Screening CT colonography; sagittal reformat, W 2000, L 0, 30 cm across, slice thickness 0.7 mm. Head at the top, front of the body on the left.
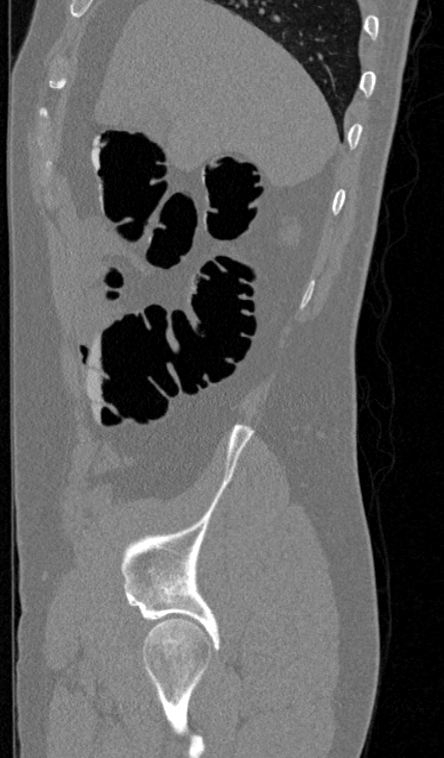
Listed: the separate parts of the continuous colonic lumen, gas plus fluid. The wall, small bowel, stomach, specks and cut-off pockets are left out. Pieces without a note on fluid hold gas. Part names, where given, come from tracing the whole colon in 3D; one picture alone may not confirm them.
Boxes give (left top right bottom), outlines (x y x y ...) and points (x y), in pixels.
The fluid lies against the anterior wall of the bowel, so the patient is prone.
The plane lies 10 cm right of the midline. 4 separate pieces of colon lumen.
| Part | Place | Width | Content |
| --- | --- | --- | --- |
| stretch from the ascending colon to the cecum | outline (219 256 253 275 249 281 237 278 252 289 237 298 253 303 253 311 239 312 255 322 252 335 239 333 250 340 242 358 224 357 234 365 231 373 211 381 205 371 206 386 196 383 193 393 183 389 167 361 176 394 146 377 167 401 163 414 142 423 104 400 102 406 120 421 98 423 88 378 105 382 110 376 88 373 95 338 129 314 139 314 151 330 145 309 152 305 165 311 164 336 172 352 180 350 174 311 204 337 198 315 185 308 198 293 200 278 211 277 201 271 206 263 228 271) | 4.0 cm | fluid fills about 5%, tagged bright, near 320 HU, up to 12 mm deep, fluid at (185 300 193 310), (88 336 104 374) and (87 377 104 423) |
| transverse colon | (92 131 166 239) | 3.8 cm | fluid fills about 5%, tagged bright, near 550 HU, up to 8 mm deep, fluid at (92 137 103 172) |
| transverse colon | outline (176 193 192 201 196 224 188 250 178 257 179 261 164 268 150 262 147 252 155 228 165 230 167 227 161 222 160 215 165 203) | 2.2 cm | gas |
| ascending colon near the hepatic flexure | (205 157 262 239) | 2.9 cm | gas, with bright residue at its wall |